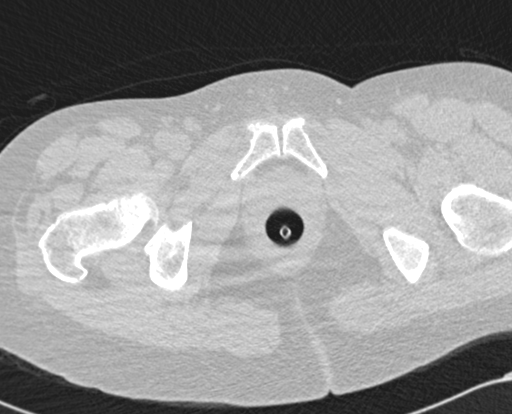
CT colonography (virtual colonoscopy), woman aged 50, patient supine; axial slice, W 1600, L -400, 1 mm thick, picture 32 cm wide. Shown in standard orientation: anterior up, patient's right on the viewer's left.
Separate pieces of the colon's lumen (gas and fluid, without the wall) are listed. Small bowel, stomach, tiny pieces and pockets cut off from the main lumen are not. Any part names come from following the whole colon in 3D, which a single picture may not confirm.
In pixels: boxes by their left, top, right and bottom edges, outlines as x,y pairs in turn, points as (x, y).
Level: about 19 cm below the top of the iliac crests. Colon lumen: one piece.
1. Rectum: (l=266, t=211, r=302, b=244); 2.0 cm wide; no fluid.